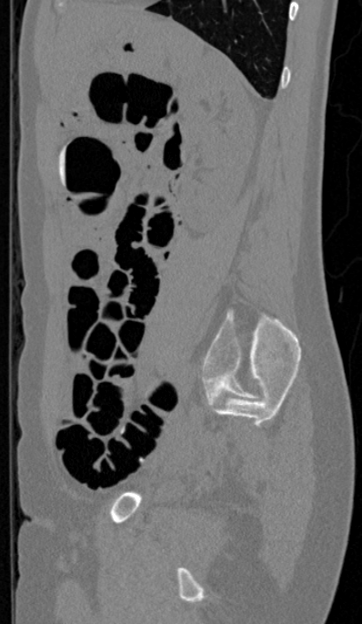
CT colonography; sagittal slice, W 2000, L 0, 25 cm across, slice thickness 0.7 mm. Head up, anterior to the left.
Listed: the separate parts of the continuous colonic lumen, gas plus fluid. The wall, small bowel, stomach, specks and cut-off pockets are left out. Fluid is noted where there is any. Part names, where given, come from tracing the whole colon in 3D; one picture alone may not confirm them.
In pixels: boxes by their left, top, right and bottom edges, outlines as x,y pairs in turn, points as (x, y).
The fluid lies against the front wall of the bowel, so the patient is prone (lying on the front).
The plane lies 5 cm left of the midline. 4 separate pieces of colon lumen.
Sigmoid colon at outline (142,405,147,406,162,423,158,426,158,435,153,438,154,446,145,456,137,458,139,465,135,470,112,485,96,488,74,477,63,460,65,448,59,449,56,444,59,431,73,425,83,427,88,432,88,440,96,438,103,444,102,453,91,467,100,473,104,459,114,472,116,467,108,456,112,453,109,441,119,441,131,450,132,446,123,436,127,424,143,433,148,432,131,418,135,411,146,415): 2.1 cm wide. Transverse colon at (l=59, t=137, r=119, b=213): 3.7 cm wide, 10% of it is fluid, contrast-tagged, about 650 HU, up to 6 mm deep, fluid at (l=59, t=145, r=67, b=185). Descending colon running into the splenic flexure at (l=90, t=73, r=171, b=127): 2.5 cm wide. Sigmoid colon at (l=150, t=384, r=176, b=410): 1.5 cm wide.